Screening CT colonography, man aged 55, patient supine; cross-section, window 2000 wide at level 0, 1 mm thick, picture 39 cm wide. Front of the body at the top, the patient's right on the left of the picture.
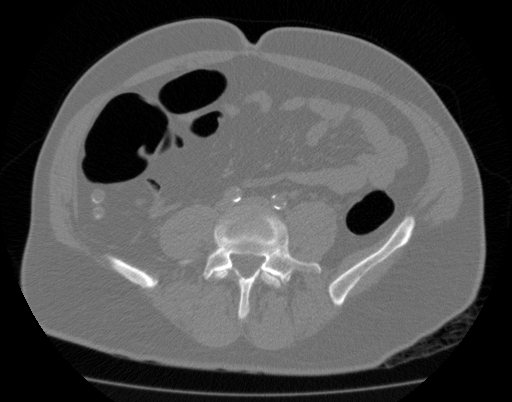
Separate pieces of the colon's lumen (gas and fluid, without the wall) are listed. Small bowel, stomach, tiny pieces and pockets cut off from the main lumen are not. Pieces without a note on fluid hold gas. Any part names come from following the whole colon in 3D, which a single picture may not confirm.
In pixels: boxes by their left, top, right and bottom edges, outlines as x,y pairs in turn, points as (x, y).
The slice lies about 1 cm below the iliac crests. The open lumen of the colon shows in 4 places.
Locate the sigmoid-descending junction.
On the patient's left, (l=346, t=191, r=393, b=233), 2.3 cm wide.
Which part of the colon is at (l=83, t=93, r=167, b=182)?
Ascending colon, 4.0 cm wide.
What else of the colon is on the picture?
Transverse colon, on the patient's right, (l=160, t=70, r=225, b=112), 2.7 cm wide.
Transverse colon, on the patient's right, (l=192, t=112, r=219, b=135), 1.4 cm wide.
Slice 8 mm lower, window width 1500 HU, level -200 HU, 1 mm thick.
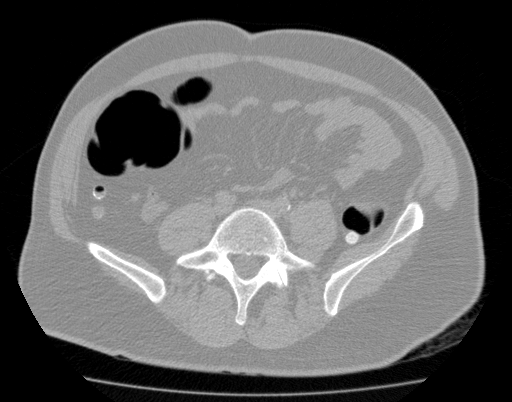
The open lumen of the colon shows in 3 places.
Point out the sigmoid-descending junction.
On the patient's left, (l=343, t=208, r=368, b=233), 1.4 cm wide, gas-filled; some tagged residue lies along the wall.
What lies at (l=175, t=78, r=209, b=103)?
Transverse colon, 1.6 cm wide.
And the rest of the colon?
Ascending colon near the cecum, on the patient's right, (l=88, t=91, r=179, b=174), 4.8 cm wide.
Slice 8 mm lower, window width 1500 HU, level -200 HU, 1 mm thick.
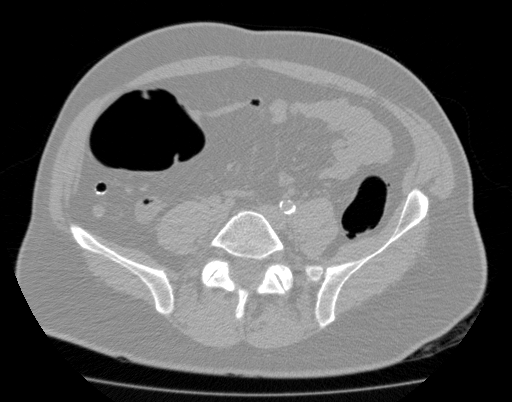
The open lumen of the colon shows in 2 places.
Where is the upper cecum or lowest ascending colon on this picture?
On the patient's right, (l=90, t=90, r=203, b=173), 5.7 cm wide, a trace of fluid.
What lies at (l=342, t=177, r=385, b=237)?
Sigmoid-descending junction, 2.4 cm wide.